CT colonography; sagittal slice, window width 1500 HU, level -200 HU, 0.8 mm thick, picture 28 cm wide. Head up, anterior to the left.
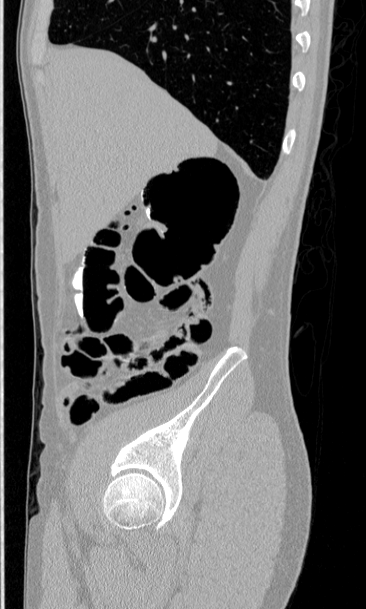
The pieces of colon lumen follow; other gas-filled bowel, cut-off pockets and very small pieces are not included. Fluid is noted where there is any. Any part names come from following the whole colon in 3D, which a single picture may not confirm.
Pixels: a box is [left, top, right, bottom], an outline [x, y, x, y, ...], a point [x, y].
The fluid lies against the anterior wall of the bowel, so the patient is prone.
The plane lies 8 cm right of the midline. Colon lumen: 4 pieces.
Loop of colon at [72, 247, 122, 332]: 2.4 cm wide, about 15% fluid, contrast-tagged, about 1090 HU, up to 10 mm deep, fluid at [81, 256, 86, 263] and [72, 267, 84, 316]. Loop of colon at [94, 229, 119, 246]: 1.2 cm wide. Loop of colon at outline [131, 266, 136, 269, 149, 282, 152, 287, 154, 294, 150, 299, 143, 301, 137, 300, 127, 291, 125, 284, 125, 274, 127, 269]: 1.7 cm wide. Loop of colon at [133, 158, 238, 286]: 5.8 cm wide, gas-filled; some tagged residue lies along the wall.